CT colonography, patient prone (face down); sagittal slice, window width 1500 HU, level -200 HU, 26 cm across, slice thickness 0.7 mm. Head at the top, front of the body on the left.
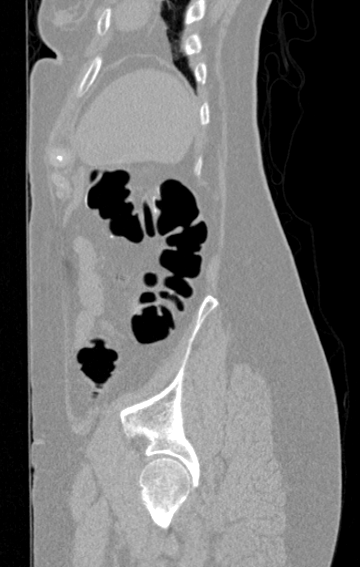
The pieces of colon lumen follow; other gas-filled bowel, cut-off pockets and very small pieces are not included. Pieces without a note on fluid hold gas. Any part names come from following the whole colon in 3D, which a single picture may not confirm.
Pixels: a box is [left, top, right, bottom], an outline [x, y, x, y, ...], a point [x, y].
The plane lies 10 cm left of the midline. Colon lumen: 7 pieces.
1. Sigmoid colon: outline [96, 340, 102, 341, 105, 349, 112, 350, 116, 353, 116, 358, 112, 361, 114, 367, 103, 382, 96, 382, 90, 378, 81, 369, 83, 364, 77, 357, 80, 350, 95, 347, 96, 343, 93, 341]; 2.1 cm wide.
2. Descending colon running into the splenic flexure: outline [116, 171, 123, 171, 128, 175, 128, 180, 123, 186, 129, 192, 123, 202, 132, 205, 130, 214, 137, 217, 142, 233, 138, 242, 123, 235, 114, 234, 110, 228, 111, 218, 102, 217, 98, 207, 90, 207, 88, 204, 90, 189, 101, 180, 104, 173]; 2.3 cm wide.
3. Junction of the sigmoid and descending colon: [132, 306, 173, 342]; 2.0 cm wide.
4. Junction of the sigmoid and descending colon: [140, 292, 154, 301]; 0.7 cm wide.
5. Descending colon: [144, 206, 153, 235]; 0.5 cm wide.
6. Junction of the sigmoid and descending colon: [145, 274, 155, 285]; 0.8 cm wide.
7. Descending colon: outline [170, 179, 184, 186, 194, 198, 198, 212, 189, 226, 202, 221, 206, 229, 199, 249, 192, 252, 200, 257, 198, 273, 193, 277, 182, 277, 191, 289, 189, 296, 183, 296, 165, 284, 166, 279, 174, 274, 160, 263, 164, 250, 178, 249, 175, 245, 169, 245, 167, 238, 182, 233, 184, 229, 182, 225, 177, 225, 164, 234, 158, 230, 158, 219, 162, 212, 156, 202, 162, 199, 162, 184]; 2.5 cm wide.